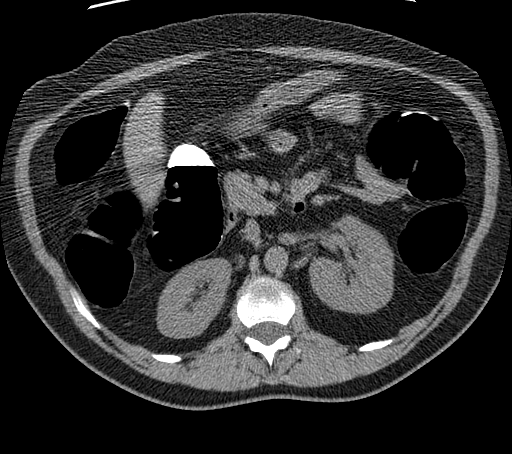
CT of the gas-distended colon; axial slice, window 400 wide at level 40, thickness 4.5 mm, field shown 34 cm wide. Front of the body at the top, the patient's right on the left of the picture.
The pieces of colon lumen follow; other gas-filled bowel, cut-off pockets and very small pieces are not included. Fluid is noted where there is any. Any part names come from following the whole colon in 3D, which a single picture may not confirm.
Boxes give (left top right bottom), outlines (x y x y ...) and points (x y), in pixels.
Patient prone (face down): fluid settles along the front wall.
The slice lies about 11 cm above the top of the iliac crests. 7 separate pieces of colon lumen.
1. Colonic loop, on the patient's right: outline (124 107 125 112 117 125 111 150 103 160 86 174 74 178 60 176 57 148 67 130 84 119 99 117); 3.0 cm wide.
2. Colonic loop, on the patient's right: outline (84 237 97 241 131 261 131 274 125 293 115 304 102 305 88 297 68 263 69 251 76 251 80 257 86 253 87 244 79 240); 3.3 cm wide.
3. Colonic loop, on the patient's right: outline (104 207 110 209 122 217 130 225 132 231 126 241 124 242 117 240 94 227 93 221); 1.5 cm wide.
4. Colonic loop, on the patient's right: (113 199 137 222); 0.9 cm wide.
5. Colonic loop, on the patient's right: (150 145 221 263); 3.7 cm wide; about 15% fluid, tagged (1140 HU), up to 16 mm deep, fluid at (169 145 212 168).
6. Colonic loop, on the patient's left: (370 115 463 197); 2.7 cm wide; gas, with bright residue at its wall.
7. Colonic loop, on the patient's left: (400 205 464 270); 3.3 cm wide.
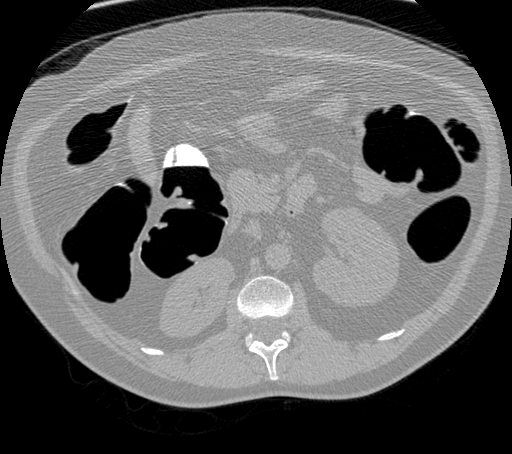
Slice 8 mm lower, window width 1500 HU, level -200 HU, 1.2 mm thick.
Colon lumen: 5 pieces.
1. Colonic loop, on the patient's right: outline (130 179 148 187 149 204 144 206 144 223 128 253 127 290 113 301 101 300 79 279 79 263 67 258 63 239 111 188 117 186 133 193 126 182); 3.9 cm wide.
2. Colonic loop, on the patient's right: outline (125 104 112 125 104 130 110 136 106 148 86 162 72 163 68 160 73 151 67 143 68 137 73 128 84 117 90 114 102 114 112 107); 2.4 cm wide.
3. Colonic loop, on the patient's right: outline (180 144 196 148 205 158 208 173 222 195 219 204 227 215 210 213 223 222 213 251 202 256 188 254 185 258 192 264 163 277 142 259 142 245 151 240 151 229 168 226 167 221 161 221 165 212 195 208 194 199 181 196 180 185 168 196 161 191 167 152); 3.0 cm wide; 15% of it is fluid, contrast-tagged, about 1120 HU, up to 17 mm deep, fluid at (164 144 207 169).
4. Colonic loop, on the patient's left: (363 105 460 191); 3.6 cm wide.
5. Colonic loop, on the patient's left: (408 197 469 261); 3.1 cm wide.
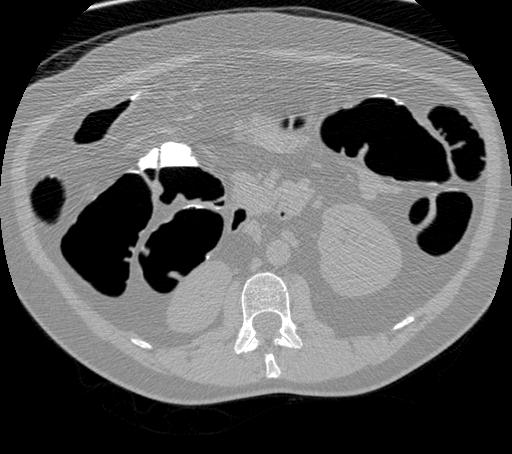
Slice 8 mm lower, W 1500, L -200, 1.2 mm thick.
The open lumen of the colon shows in 7 places.
1. Colonic loop, on the patient's right: (32 178 63 221); 1.9 cm wide.
2. Colonic loop, on the patient's right: outline (168 142 187 146 197 166 219 180 223 194 202 200 189 199 177 192 166 203 160 199 164 192 160 169 154 169 153 178 143 169 139 175 149 190 150 217 137 232 135 244 127 247 131 255 122 259 128 263 124 289 118 295 103 293 69 263 62 252 62 239 88 205 124 174 137 170 152 149); 4.0 cm wide; about 15% fluid, contrast-tagged, about 1280 HU, up to 22 mm deep, fluid at (130 142 198 175).
3. Colonic loop, on the patient's right: outline (126 101 129 101 127 103 128 104 110 123 100 138 89 142 78 142 75 140 75 135 81 127 83 121 87 117 95 116 88 115 100 110 115 109 117 105); 1.5 cm wide.
4. Colonic loop, on the patient's right: outline (193 208 205 209 221 217 220 236 204 254 204 259 186 274 168 271 166 276 177 281 169 291 160 292 145 278 139 254 149 255 151 250 145 245 161 225 170 222 178 212); 3.4 cm wide; gas-filled; some tagged residue lies along the wall.
5. Colonic loop, on the patient's left: outline (375 94 394 98 396 106 405 107 416 123 441 144 449 173 446 180 403 180 380 174 366 164 367 142 354 156 347 155 342 145 336 151 324 142 321 127 326 118 357 107); 3.9 cm wide; a little fluid, tagged bright, near 420 HU, up to 4 mm deep, fluid at (372 94 390 99).
6. Colonic loop, on the patient's left: (409 198 428 223); 1.0 cm wide.
7. Colonic loop, on the patient's left: outline (446 192 464 193 470 199 471 210 465 229 451 248 443 253 431 254 422 249 418 243 418 236 435 220 437 197); 2.2 cm wide.